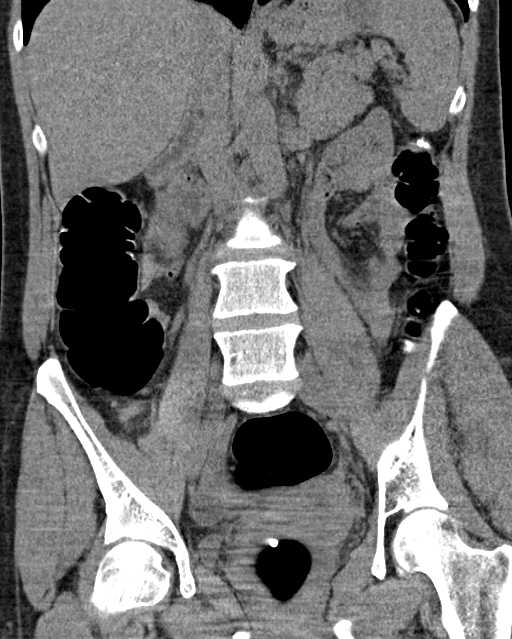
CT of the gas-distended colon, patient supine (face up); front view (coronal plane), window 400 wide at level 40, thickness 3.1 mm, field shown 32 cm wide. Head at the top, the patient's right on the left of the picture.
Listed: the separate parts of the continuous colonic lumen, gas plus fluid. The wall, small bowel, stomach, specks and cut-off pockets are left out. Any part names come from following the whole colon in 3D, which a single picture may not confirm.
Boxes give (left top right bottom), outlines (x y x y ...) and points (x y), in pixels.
Colon lumen: 6 pieces.
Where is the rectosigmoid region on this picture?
Sigmoid colon near the rectum, near the midline, (234 413 330 482), 3.9 cm wide, gas-filled, no fluid; near the midline, (242 471 267 482), 0.6 cm wide, no fluid.
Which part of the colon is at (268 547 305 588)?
Rectum, 2.1 cm wide, gas only.
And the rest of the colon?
Ascending colon, on the patient's right, (58 189 161 392), 4.3 cm wide, a trace of fluid.
Descending colon, on the patient's left, (394 157 437 208), 1.6 cm wide, filled with gas.
Descending colon, on the patient's left, (407 222 445 257), 1.1 cm wide, gas-filled, no fluid.